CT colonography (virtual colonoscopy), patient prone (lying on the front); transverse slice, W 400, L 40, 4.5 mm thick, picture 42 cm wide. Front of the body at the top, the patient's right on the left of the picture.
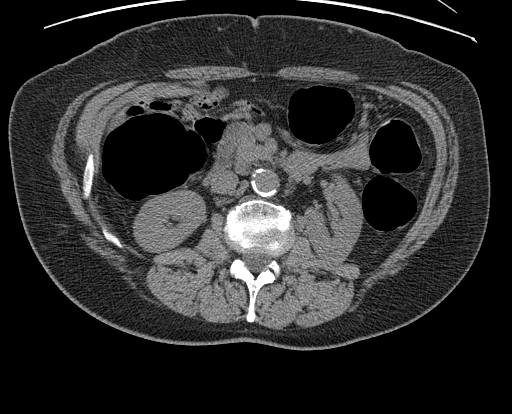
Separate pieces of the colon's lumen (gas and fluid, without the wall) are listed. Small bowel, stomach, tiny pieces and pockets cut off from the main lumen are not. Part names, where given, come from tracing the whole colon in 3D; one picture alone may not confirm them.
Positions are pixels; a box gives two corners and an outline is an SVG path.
The slice lies about 5 cm above the iliac crests. 5 separate pieces of colon lumen.
| Part | Side | Place | Width | Content |
| --- | --- | --- | --- | --- |
| ascending colon near the cecum | on the patient's right | x1=104 y1=115 x2=190 y2=198 | 6.2 cm | filled with gas |
| ascending colon | on the patient's right | outline M193 134L200 142L203 151L202 159L196 167L193 160V154L195 149L192 138Z | 0.8 cm | gas-filled, no fluid |
| transverse colon | on the patient's left | x1=290 y1=87 x2=352 y2=142 | 4.2 cm | gas only |
| descending colon | on the patient's left | x1=363 y1=178 x2=415 y2=229 | 3.6 cm | no fluid |
| transverse colon | on the patient's left | x1=371 y1=121 x2=419 y2=171 | 3.6 cm | gas only |